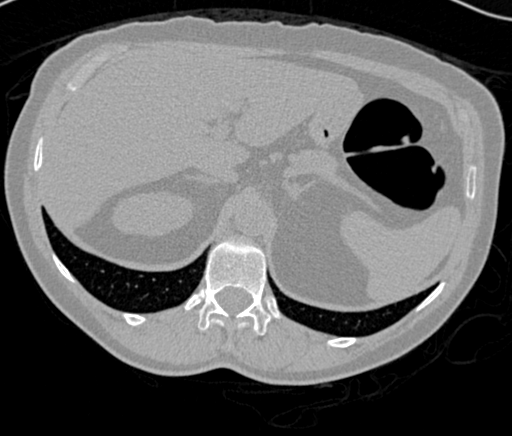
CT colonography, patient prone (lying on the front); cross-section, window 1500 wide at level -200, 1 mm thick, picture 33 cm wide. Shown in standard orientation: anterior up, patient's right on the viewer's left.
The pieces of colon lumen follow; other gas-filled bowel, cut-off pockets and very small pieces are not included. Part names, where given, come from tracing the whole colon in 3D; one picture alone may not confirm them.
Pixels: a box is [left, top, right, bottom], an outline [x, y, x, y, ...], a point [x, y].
Level: about 13 cm above the iliac crests. Colon lumen: 2 pieces.
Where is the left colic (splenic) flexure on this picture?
On the patient's left, [344, 99, 421, 151], 2.9 cm wide, filled with gas; descending colon running into the left colic (splenic) flexure, on the patient's left, outline [411, 146, 423, 148, 433, 160, 431, 172, 435, 174, 439, 167, 444, 176, 432, 202, 422, 209, 401, 205, 376, 190, 354, 171, 347, 160, 362, 154], 3.4 cm wide, filled with gas.